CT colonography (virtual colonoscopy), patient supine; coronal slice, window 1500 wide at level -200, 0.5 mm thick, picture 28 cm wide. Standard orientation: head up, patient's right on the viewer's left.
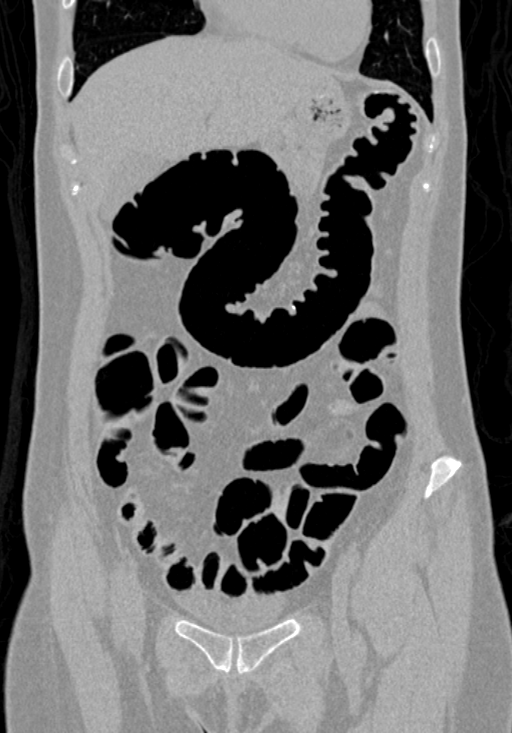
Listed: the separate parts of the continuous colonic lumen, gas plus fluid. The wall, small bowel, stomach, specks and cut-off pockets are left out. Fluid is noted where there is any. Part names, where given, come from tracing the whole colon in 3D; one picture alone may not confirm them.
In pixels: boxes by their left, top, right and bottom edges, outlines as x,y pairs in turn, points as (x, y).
Colon lumen: 3 pieces.
Cecum, on the patient's right, at (l=96, t=351, r=151, b=415): 2.7 cm wide. Cecum, on the patient's right, at (l=105, t=335, r=132, b=355): 0.8 cm wide. Transverse colon running into the right colic (hepatic) flexure, across the midline, at outline (377,94,397,95,398,104,409,105,414,132,392,175,379,171,384,185,373,188,357,173,341,176,370,203,362,217,371,236,369,281,357,305,318,349,287,365,241,366,207,349,187,330,180,301,202,256,242,226,243,209,225,214,215,235,207,233,206,220,193,224,192,232,202,237,193,257,178,257,164,245,151,252,153,257,124,254,114,238,130,247,113,229,114,219,126,203,137,208,135,195,190,155,200,154,204,161,207,152,228,151,237,167,238,152,261,152,283,174,295,200,295,235,276,270,245,292,245,299,223,308,237,316,251,310,262,325,276,309,295,316,294,301,303,303,305,291,318,290,318,275,338,276,319,261,330,254,317,245,330,235,319,229,321,218,330,214,321,205,331,198,325,192,329,178,346,158,358,156,355,140,375,146,373,127,387,132,395,120,391,106,373,118,367,115,365,101): 3.4 cm wide.